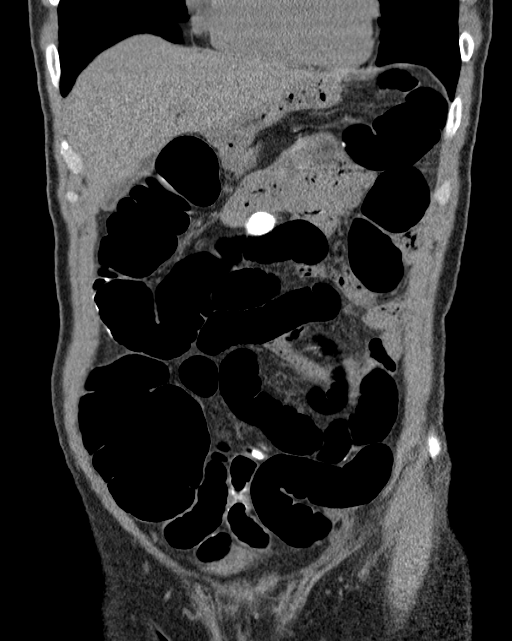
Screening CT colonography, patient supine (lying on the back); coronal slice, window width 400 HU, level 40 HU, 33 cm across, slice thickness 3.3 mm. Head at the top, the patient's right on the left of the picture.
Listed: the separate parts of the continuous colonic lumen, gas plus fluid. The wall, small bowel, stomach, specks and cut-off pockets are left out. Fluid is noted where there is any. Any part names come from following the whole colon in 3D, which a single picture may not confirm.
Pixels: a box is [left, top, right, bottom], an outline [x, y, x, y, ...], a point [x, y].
10 separate pieces of colon lumen.
| Part | Side | Place | Width | Content |
| --- | --- | --- | --- | --- |
| cecum | on the patient's right | [80, 357, 208, 520] | 6.4 cm | gas |
| transverse colon | on the patient's right | outline [201, 255, 218, 261, 221, 274, 207, 292, 209, 312, 197, 311, 202, 320, 186, 350, 172, 357, 159, 357, 134, 350, 114, 336, 97, 303, 96, 295, 101, 288, 116, 281, 142, 283, 149, 295, 153, 323, 159, 326, 161, 284, 180, 262] | 3.2 cm | gas |
| transverse colon near the right colic (hepatic) flexure | on the patient's right | [100, 184, 188, 276] | 4.2 cm | gas |
| right colic (hepatic) flexure | on the patient's right | [157, 137, 218, 205] | 3.4 cm | gas |
| transverse colon | near the midline | [251, 214, 271, 233] | 1.2 cm | filled with fluid, contrast-tagged, about 2300 HU |
| sigmoid colon | on the patient's left | outline [373, 445, 385, 447, 391, 461, 385, 482, 365, 502, 322, 504, 314, 502, 308, 493, 299, 497, 283, 484, 278, 485, 278, 492, 290, 500, 290, 507, 307, 507, 312, 517, 318, 515, 327, 522, 322, 535, 294, 544, 261, 519, 252, 487, 259, 469, 271, 458, 302, 458, 343, 472, 360, 452] | 2.6 cm | gas |
| splenic flexure running into the transverse colon | on the patient's left | outline [417, 89, 433, 93, 444, 102, 443, 123, 435, 127, 437, 139, 410, 163, 375, 168, 358, 161, 348, 146, 348, 132, 355, 127, 367, 127, 377, 138, 375, 121, 391, 109, 407, 104, 409, 94] | 3.5 cm | gas |
| descending colon | on the patient's left | [350, 219, 401, 289] | 2.9 cm | gas |
| descending colon | on the patient's left | [363, 169, 427, 231] | 3.6 cm | gas |
| splenic flexure | on the patient's left | [386, 72, 415, 88] | 0.9 cm | gas |